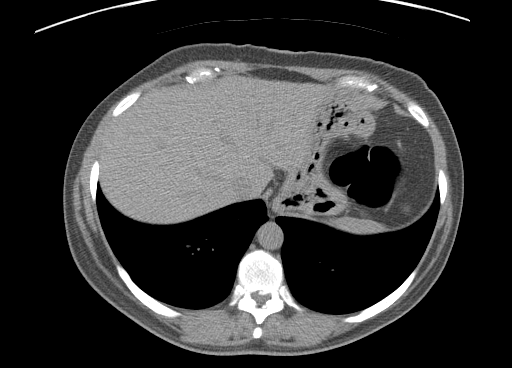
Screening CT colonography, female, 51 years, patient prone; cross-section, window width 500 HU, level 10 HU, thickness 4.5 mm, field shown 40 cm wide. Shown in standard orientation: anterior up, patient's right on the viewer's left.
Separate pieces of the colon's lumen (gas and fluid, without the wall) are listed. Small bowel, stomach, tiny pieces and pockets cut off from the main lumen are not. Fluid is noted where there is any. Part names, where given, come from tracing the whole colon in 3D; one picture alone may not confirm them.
Pixels: a box is [left, top, right, bottom], an outline [x, y, x, y, ...], a point [x, y].
Height: about 21 cm above the iliac crests. Colon lumen: one piece.
1. Splenic flexure, on the patient's left: [331, 149, 396, 204]; 2.8 cm wide.